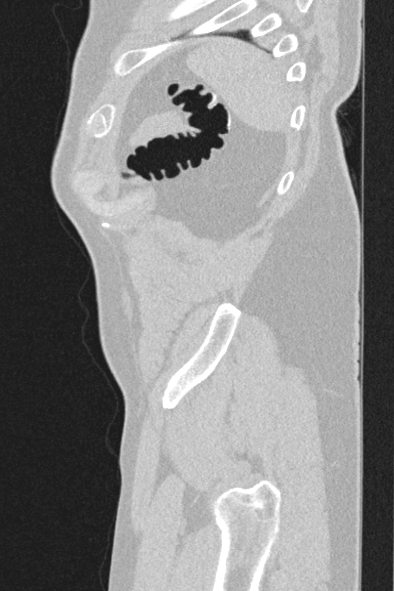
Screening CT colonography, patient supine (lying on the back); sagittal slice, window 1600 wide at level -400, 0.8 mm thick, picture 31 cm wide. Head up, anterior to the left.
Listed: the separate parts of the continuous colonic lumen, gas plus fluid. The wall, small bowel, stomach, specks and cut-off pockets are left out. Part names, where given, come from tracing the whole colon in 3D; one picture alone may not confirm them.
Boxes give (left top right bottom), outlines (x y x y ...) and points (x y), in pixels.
The plane lies 13 cm left of the midline. Colon lumen: one piece.
1. Descending colon: outline (199 85 202 86 198 91 201 96 208 93 211 96 206 103 208 110 218 103 225 110 227 130 216 134 222 144 218 148 211 146 208 158 202 157 196 166 190 159 185 162 186 168 176 162 179 170 171 177 161 168 161 178 149 171 148 179 129 167 129 156 135 156 140 146 146 149 155 138 170 135 178 139 179 134 187 137 188 133 196 137 202 131 190 124 193 113 183 109 185 102 177 104 173 101 177 95); 2.5 cm wide; gas, with bright residue at its wall.